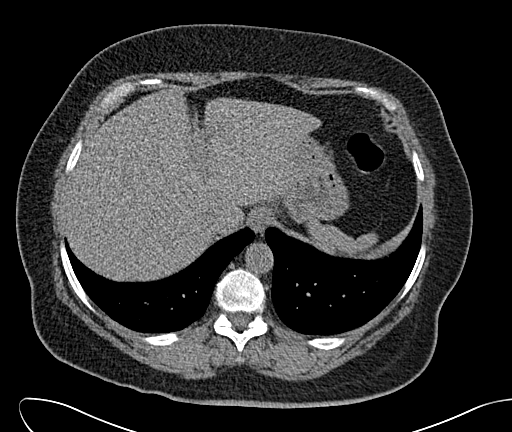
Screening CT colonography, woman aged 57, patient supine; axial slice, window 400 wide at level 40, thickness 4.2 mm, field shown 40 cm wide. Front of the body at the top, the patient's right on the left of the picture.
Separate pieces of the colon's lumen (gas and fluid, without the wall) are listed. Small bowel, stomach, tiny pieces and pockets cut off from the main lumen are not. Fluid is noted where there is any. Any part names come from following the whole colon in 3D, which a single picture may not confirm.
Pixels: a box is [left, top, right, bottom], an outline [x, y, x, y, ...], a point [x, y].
The slice lies about 19 cm above the iliac crests. One piece of colon lumen.
Splenic flexure, on the patient's left, at outline [361, 135, 364, 135, 366, 137, 366, 142, 379, 150, 382, 155, 379, 163, 371, 169, 362, 168, 358, 156, 350, 148, 352, 140, 356, 136]: 1.7 cm wide.